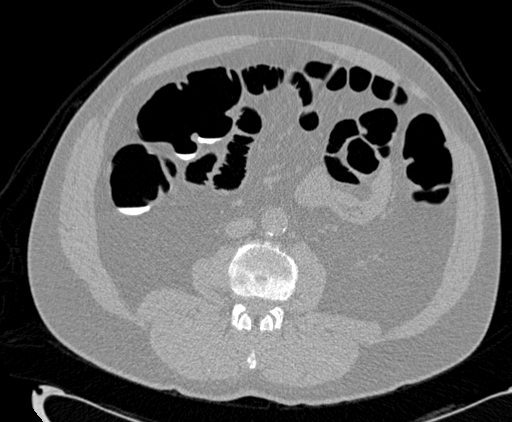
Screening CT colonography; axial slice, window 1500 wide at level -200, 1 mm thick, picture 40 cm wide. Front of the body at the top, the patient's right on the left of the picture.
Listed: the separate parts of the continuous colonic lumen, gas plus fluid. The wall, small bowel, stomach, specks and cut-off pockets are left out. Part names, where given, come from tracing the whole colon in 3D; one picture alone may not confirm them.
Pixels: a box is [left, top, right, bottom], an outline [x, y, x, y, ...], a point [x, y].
Patient supine (lying on the back): fluid settles along the back wall.
The slice lies about 6 cm above the top of the iliac crests. 4 separate pieces of colon lumen.
1. Ascending colon, on the patient's right: [110, 145, 168, 215]; 3.7 cm wide; fluid fills about 10%, tagged bright, near 850 HU, fluid at [118, 200, 149, 215].
2. Transverse colon, on the patient's right: outline [219, 67, 224, 68, 231, 81, 231, 70, 234, 71, 240, 85, 237, 101, 223, 113, 231, 119, 225, 134, 216, 141, 201, 142, 199, 134, 192, 132, 189, 139, 196, 148, 189, 159, 180, 157, 169, 141, 141, 137, 137, 118, 156, 91, 172, 83, 181, 91, 181, 83, 189, 83, 189, 74]; 4.1 cm wide; a little fluid, contrast-tagged, about 1100 HU, up to 5 mm deep, fluid at [198, 136, 217, 142] and [179, 153, 193, 159].
3. Ascending colon, on the patient's right: [166, 161, 175, 175]; 0.5 cm wide; filled with gas.
4. Descending colon, on the patient's left: [403, 114, 451, 202]; 3.0 cm wide; filled with gas.